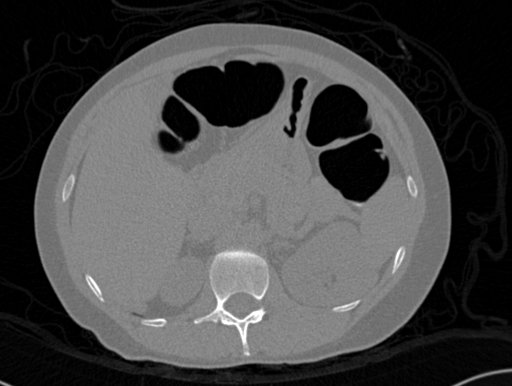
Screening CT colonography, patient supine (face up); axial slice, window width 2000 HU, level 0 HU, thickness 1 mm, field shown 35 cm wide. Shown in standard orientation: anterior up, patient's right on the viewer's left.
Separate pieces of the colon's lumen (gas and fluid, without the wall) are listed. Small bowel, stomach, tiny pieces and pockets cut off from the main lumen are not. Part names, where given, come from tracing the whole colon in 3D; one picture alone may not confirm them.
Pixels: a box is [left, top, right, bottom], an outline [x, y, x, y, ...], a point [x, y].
The slice lies about 10 cm above the top of the iliac crests. 5 separate pieces of colon lumen.
Right colic (hepatic) flexure, on the patient's right, at [160, 132, 180, 151]: 1.0 cm wide, gas only. Right colic (hepatic) flexure, on the patient's right, at outline [170, 97, 174, 97, 180, 102, 197, 121, 198, 131, 194, 138, 183, 140, 183, 138, 178, 135, 163, 119, 164, 106]: 1.7 cm wide, filled with gas. Transverse colon running into the right colic (hepatic) flexure, near the midline, at [174, 61, 283, 126]: 3.7 cm wide, gas-filled, no fluid. Splenic flexure, on the patient's left, at [307, 85, 369, 145]: 3.4 cm wide, gas only. Descending colon running into the splenic flexure, on the patient's left, at [319, 134, 388, 200]: 3.5 cm wide, no fluid.